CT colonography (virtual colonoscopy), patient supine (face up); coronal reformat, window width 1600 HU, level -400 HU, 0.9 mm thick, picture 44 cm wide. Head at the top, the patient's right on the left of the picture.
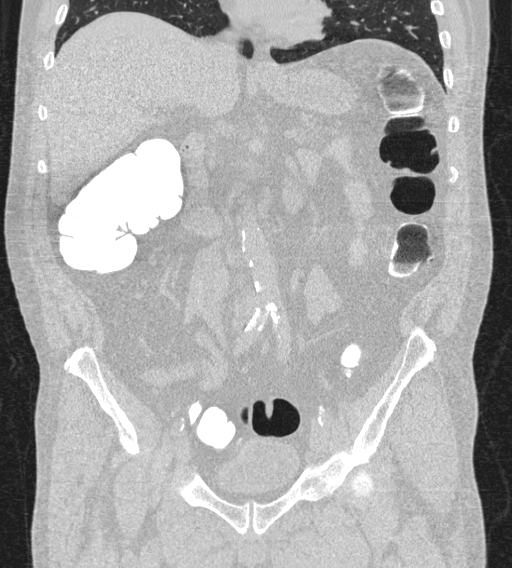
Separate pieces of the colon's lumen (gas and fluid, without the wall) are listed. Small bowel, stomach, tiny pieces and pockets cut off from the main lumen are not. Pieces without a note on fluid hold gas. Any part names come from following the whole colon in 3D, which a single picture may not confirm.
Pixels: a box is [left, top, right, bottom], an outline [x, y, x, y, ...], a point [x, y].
The open lumen of the colon shows in 7 places.
1. Colonic loop, on the patient's right: outline [153, 139, 169, 142, 178, 155, 182, 182, 179, 209, 168, 218, 157, 216, 145, 231, 135, 230, 128, 221, 117, 223, 115, 229, 133, 237, 135, 245, 130, 262, 120, 269, 102, 272, 67, 263, 61, 238, 69, 235, 60, 223, 70, 204, 98, 175]; 5.8 cm wide; fluid-filled, almost no gas, tagged (810 HU).
2. Colonic loop, on the patient's right: outline [195, 403, 198, 403, 200, 406, 200, 418, 202, 420, 205, 418, 206, 412, 209, 409, 215, 408, 223, 412, 226, 419, 233, 426, 233, 430, 224, 447, 214, 447, 199, 437, 197, 428, 200, 425, 200, 421, 197, 420, 192, 423, 189, 415, 189, 410]; 2.6 cm wide; fluid-filled, almost no gas, tagged (970 HU).
3. Colonic loop, near the midline: [253, 399, 299, 436]; 2.4 cm wide.
4. Colonic loop, on the patient's left: [342, 345, 359, 367]; 1.3 cm wide; fluid-filled, almost no gas, tagged (920 HU).
5. Colonic loop, on the patient's left: outline [383, 72, 405, 72, 421, 89, 420, 110, 408, 114, 420, 116, 421, 125, 404, 129, 426, 130, 433, 137, 435, 145, 429, 154, 437, 155, 438, 159, 435, 166, 426, 172, 405, 166, 394, 167, 390, 159, 384, 161, 381, 157, 381, 142, 390, 133, 385, 132, 386, 124, 391, 116, 397, 114, 387, 109, 381, 95, 381, 85, 385, 80]; 3.2 cm wide; part gas, part fluid.
6. Colonic loop, on the patient's left: [389, 224, 426, 276]; 2.7 cm wide; part gas, part fluid.
7. Colonic loop, on the patient's left: [391, 177, 434, 213]; 3.0 cm wide.